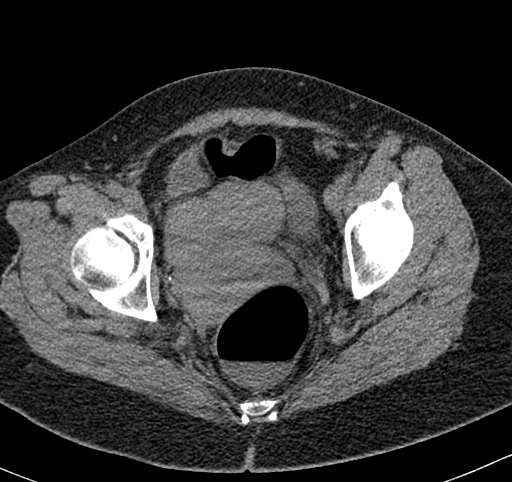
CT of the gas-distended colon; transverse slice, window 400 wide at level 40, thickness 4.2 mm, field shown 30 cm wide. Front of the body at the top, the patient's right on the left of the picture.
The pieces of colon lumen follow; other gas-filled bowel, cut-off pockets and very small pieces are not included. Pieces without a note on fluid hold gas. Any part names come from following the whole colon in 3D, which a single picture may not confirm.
In pixels: boxes by their left, top, right and bottom edges, outlines as x,y pairs in turn, points as (x, y).
Patient supine (face up): fluid settles along the back wall.
The slice lies about 12 cm below the iliac crests. 2 separate pieces of colon lumen.
1. Sigmoid colon, near the midline: outline (258,140,267,141,274,149,271,162,261,172,248,177,239,175,236,172,234,173,231,170,220,171,217,167,217,157,232,159,248,144); 1.7 cm wide.
2. Rectum, near the midline: (l=218, t=292, r=304, b=389); 4.3 cm wide; fluid fills about 30%, not tagged, about 10 HU, up to 20 mm deep, fluid at (l=221, t=356, r=291, b=389).